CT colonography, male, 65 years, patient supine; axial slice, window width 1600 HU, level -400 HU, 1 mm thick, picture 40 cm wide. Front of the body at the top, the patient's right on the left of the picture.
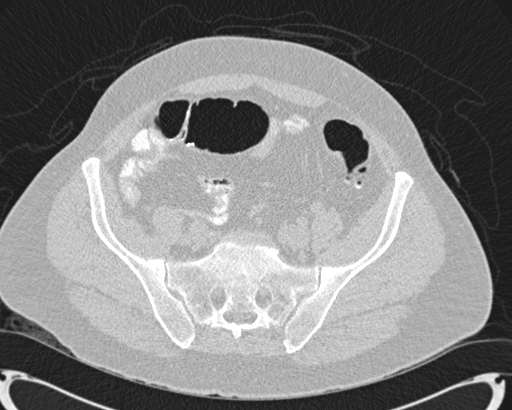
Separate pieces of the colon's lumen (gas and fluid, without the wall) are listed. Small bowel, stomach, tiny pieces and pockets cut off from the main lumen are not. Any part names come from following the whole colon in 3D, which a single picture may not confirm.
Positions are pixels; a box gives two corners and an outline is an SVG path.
Height: about 6 cm below the iliac crests. 3 separate pieces of colon lumen.
| Part | Side | Place | Width | Content |
| --- | --- | --- | --- | --- |
| cecum | on the patient's right | x1=156 y1=101 x2=188 y2=137 | 1.9 cm | gas, with bright residue at its wall |
| cecum | near the midline | x1=185 y1=98 x2=268 y2=153 | 3.8 cm | gas, with bright residue at its wall |
| sigmoid colon near the descending colon | on the patient's left | outline M333 120L344 121L358 128L362 139L367 144L366 158L349 171L343 152L339 149L330 148L325 137V126Z | 2.2 cm | gas only |
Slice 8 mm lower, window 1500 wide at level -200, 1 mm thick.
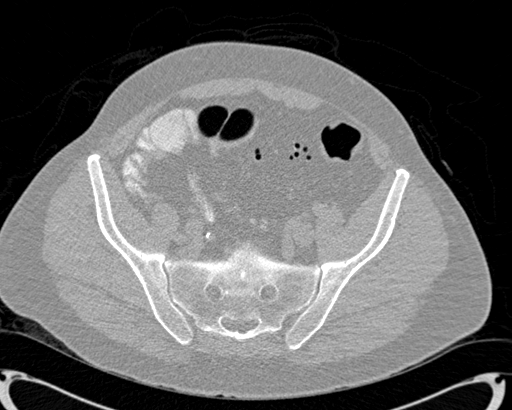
Colon lumen: 3 pieces.
| Part | Side | Place | Width | Content |
| --- | --- | --- | --- | --- |
| cecum | on the patient's right | x1=199 y1=106 x2=226 y2=135 | 1.8 cm | filled with gas |
| cecum | near the midline | outline M243 109L249 112L252 116L251 124L248 129L238 137L229 139L223 138L221 132L230 118L231 114L237 110Z | 1.7 cm | filled with gas |
| sigmoid colon | on the patient's left | x1=322 y1=124 x2=359 y2=159 | 2.1 cm | filled with gas |
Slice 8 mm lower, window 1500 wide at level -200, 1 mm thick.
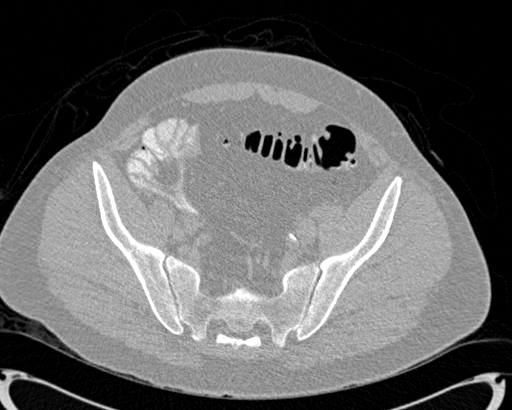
The open lumen of the colon shows in 5 places.
| Part | Side | Place | Width | Content |
| --- | --- | --- | --- | --- |
| sigmoid colon | near the midline | x1=246 y1=131 x2=260 y2=151 | 0.9 cm | gas only |
| sigmoid colon | near the midline | x1=262 y1=136 x2=271 y2=156 | 0.6 cm | filled with gas |
| sigmoid colon | near the midline | x1=273 y1=140 x2=281 y2=159 | 0.6 cm | filled with gas |
| sigmoid colon | on the patient's left | outline M295 136H298L300 139L298 142L300 145V155L296 165L293 166L285 161V156L288 140H290L288 145L290 150L293 149L297 143Z | 1.1 cm | filled with gas |
| sigmoid colon | on the patient's left | outline M328 126H336L350 131L354 138V148L352 152L348 150L344 153L345 160L341 159L337 165H330L326 168L316 162L314 145L317 157L321 164L323 149L319 139L322 137L327 141L331 137V132L327 129Z | 1.8 cm | filled with gas |